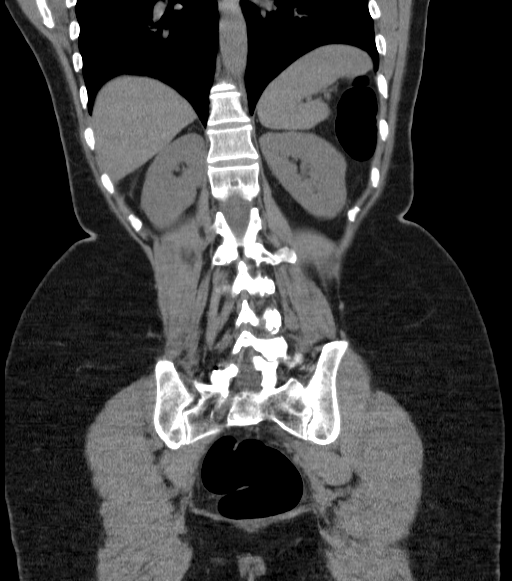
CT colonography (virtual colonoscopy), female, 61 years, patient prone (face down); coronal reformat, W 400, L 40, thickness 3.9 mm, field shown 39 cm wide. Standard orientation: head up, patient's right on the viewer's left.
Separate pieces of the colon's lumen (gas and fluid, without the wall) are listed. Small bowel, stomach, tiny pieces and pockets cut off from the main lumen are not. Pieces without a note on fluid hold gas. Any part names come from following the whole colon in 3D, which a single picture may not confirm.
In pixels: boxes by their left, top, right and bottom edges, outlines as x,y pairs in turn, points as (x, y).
2 separate pieces of colon lumen.
| Part | Side | Place | Width |
| --- | --- | --- | --- |
| rectum near the sigmoid colon | across the midline | (l=203, t=439, r=301, b=517) | 3.8 cm |
| descending colon near the splenic flexure | on the patient's left | (l=336, t=88, r=375, b=158) | 2.9 cm |